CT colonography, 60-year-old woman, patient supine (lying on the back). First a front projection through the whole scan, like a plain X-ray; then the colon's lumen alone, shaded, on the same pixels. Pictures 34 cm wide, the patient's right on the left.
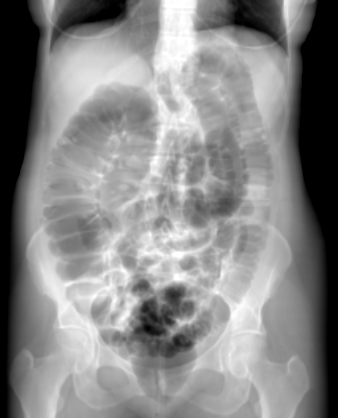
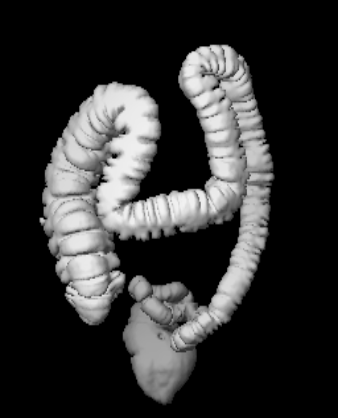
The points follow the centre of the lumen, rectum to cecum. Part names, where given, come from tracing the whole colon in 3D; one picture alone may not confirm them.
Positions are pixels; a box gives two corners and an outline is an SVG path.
Rectum: (x=163, y=395), (x=150, y=363), (x=148, y=330), (x=151, y=315).
Upper rectum or lowest sigmoid colon: (x=151, y=315), (x=181, y=304), (x=162, y=294).
Sigmoid colon: (x=162, y=294), (x=138, y=287), (x=158, y=311), (x=168, y=312), (x=203, y=317), (x=184, y=334), (x=184, y=339), (x=208, y=323), (x=230, y=292).
Junction of the sigmoid and descending colon: (x=230, y=292), (x=245, y=257), (x=252, y=225), (x=258, y=208).
Descending colon: (x=258, y=208), (x=255, y=175), (x=251, y=138), (x=243, y=102), (x=238, y=84).
Left colic (splenic) flexure: (x=238, y=84), (x=216, y=63), (x=191, y=76).
Transverse colon: (x=191, y=76), (x=213, y=108), (x=223, y=145), (x=231, y=183), (x=208, y=209), (x=170, y=213), (x=133, y=220), (x=116, y=193), (x=134, y=158), (x=141, y=129).
Right colic (hepatic) flexure: (x=141, y=129), (x=123, y=103), (x=97, y=123).
Ascending colon: (x=97, y=123), (x=82, y=159), (x=72, y=196), (x=73, y=222).
Cecum-ascending junction: (x=73, y=222), (x=84, y=260).
Cecum: (x=84, y=260), (x=93, y=294), (x=93, y=303).
The colon measures 145 cm along its middle. Gas 1,340 mL, fluid 130 mL. Most fluid lies in the ascending colon (50 mL). Widest in the cecum-ascending junction, 4.1 cm. The splenic flexure is 14 cm and the hepatic flexure 10 cm above the top of the iliac crests.